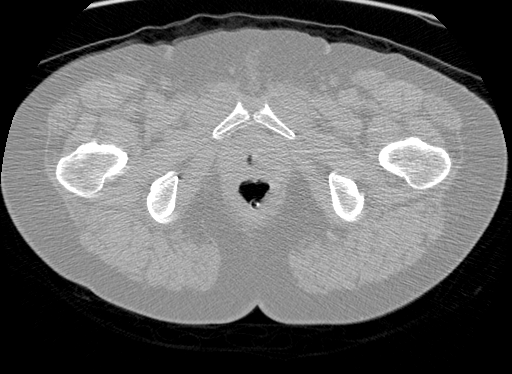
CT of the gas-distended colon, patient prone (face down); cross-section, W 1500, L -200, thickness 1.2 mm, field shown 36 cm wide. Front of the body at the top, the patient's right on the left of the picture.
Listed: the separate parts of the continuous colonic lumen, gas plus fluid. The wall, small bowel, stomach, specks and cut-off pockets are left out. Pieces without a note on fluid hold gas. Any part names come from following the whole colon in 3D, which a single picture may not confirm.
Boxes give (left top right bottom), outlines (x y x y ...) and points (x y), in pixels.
Height: about 16 cm below the top of the iliac crests. One piece of colon lumen.
Rectum, near the midline, at (240 183 268 201): 1.1 cm wide.